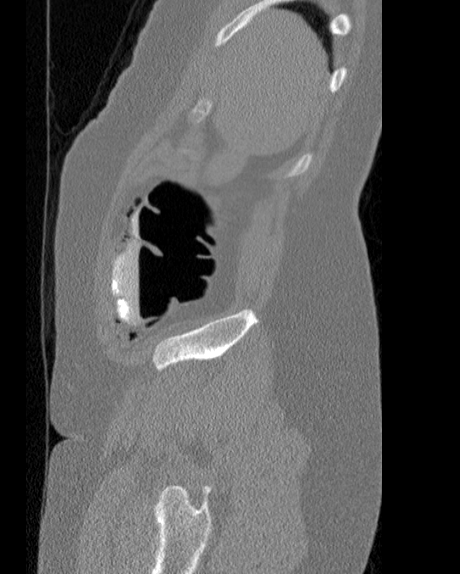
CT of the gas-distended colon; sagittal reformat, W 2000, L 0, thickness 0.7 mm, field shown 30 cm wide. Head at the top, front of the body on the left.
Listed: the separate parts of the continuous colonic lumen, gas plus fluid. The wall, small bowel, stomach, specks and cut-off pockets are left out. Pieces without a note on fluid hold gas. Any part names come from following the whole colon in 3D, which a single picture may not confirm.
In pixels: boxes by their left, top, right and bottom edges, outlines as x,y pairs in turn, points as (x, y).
Patient prone (face down): fluid settles along the front wall.
The plane lies 12 cm right of the midline. One piece of colon lumen.
1. Cecum near the ascending colon: outline (166,182,199,196,207,208,209,221,204,224,204,232,214,243,197,234,194,238,209,254,198,252,195,256,212,260,213,267,210,274,199,275,205,287,198,298,180,301,172,295,160,315,145,316,140,324,133,324,121,320,116,311,117,300,110,294,110,261,127,244,139,244,157,257,164,255,149,240,128,239,133,237,132,217,136,211,145,207,155,214,161,212,146,201,158,185); 4.0 cm wide; 25% of it is fluid, contrast-tagged, about 420 HU, up to 22 mm deep, fluid at (l=128, t=210, r=143, b=240) and (l=110, t=244, r=142, b=324).